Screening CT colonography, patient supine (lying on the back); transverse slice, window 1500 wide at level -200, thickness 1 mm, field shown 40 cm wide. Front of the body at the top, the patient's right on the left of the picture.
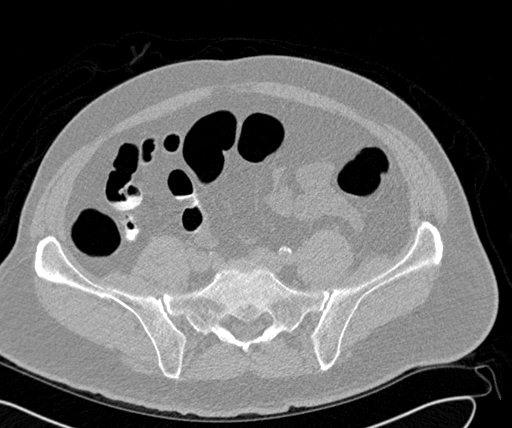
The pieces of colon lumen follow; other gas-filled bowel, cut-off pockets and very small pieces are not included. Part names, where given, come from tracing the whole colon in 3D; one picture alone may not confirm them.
In pixels: boxes by their left, top, right and bottom edges, outlines as x,y pairs in turn, points as (x, y).
Level: about 4 cm below the iliac crests. The open lumen of the colon shows in 4 places.
1. Cecum, on the patient's right: (l=72, t=209, r=119, b=255); 3.3 cm wide; filled with gas.
2. Sigmoid colon, on the patient's right: (l=183, t=111, r=235, b=182); 3.0 cm wide; no fluid.
3. Sigmoid colon, near the midline: (l=238, t=113, r=283, b=161); 3.1 cm wide; filled with gas.
4. Sigmoid colon near the descending colon, on the patient's left: (l=338, t=148, r=387, b=195); 2.8 cm wide; filled with gas.